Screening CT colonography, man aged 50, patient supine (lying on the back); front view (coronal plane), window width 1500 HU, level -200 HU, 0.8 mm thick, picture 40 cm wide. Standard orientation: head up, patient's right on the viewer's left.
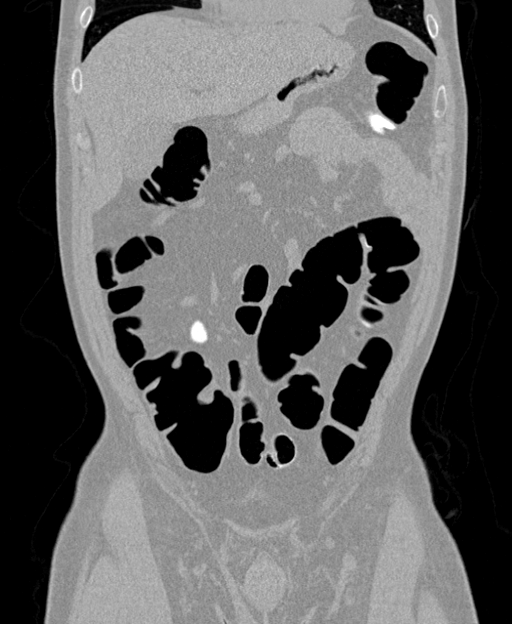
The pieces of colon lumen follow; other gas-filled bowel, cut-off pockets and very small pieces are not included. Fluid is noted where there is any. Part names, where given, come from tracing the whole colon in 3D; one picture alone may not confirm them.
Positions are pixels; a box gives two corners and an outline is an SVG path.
The open lumen of the colon shows in 8 places.
| Part | Side | Place | Width | Content |
| --- | --- | --- | --- | --- |
| cecum | on the patient's right | outline M191 351L200 356L211 375L196 394L197 403L211 404L214 392L219 390L232 407L224 449L217 466L210 471L188 467L176 451L167 437L178 424L176 421L158 428L157 405L148 400L147 393L159 384L161 376L141 388L134 374L141 362L159 359L169 352L175 353L170 367L178 369Z | 4.0 cm | gas |
| hepatic flexure running into the ascending colon | on the patient's right | outline M191 126L199 129L206 138L208 165L202 164L198 171L203 178H192L198 184L192 188L196 192L193 197L181 201L172 196L165 197L164 200L170 204L157 201L144 182L148 179L154 189L161 193V186L152 177V173L157 167H163L164 155L175 142L177 132Z | 2.9 cm | gas |
| sigmoid colon | on the patient's left | outline M380 217L399 219V225L406 228L418 247L412 260L385 269L387 273L402 271L408 280L407 287L391 302L368 291L370 281L377 275L368 265L373 247L365 234L359 232L358 278L349 283L341 275L335 276L347 293L341 312L328 326H318V340L304 354L289 353L294 361L289 370L275 379L269 378L260 363L258 338L278 290L292 286L290 277L296 269L304 271L303 260L320 241Z | 4.2 cm | gas |
| sigmoid colon | on the patient's left | x1=278 y1=375 x2=322 y2=428 | 2.8 cm | gas |
| sigmoid colon | on the patient's left | x1=322 y1=426 x2=353 y2=463 | 2.0 cm | gas |
| sigmoid colon | on the patient's left | outline M372 338L387 342L391 355L369 400L364 419L354 429L332 416L331 409L335 400L333 392L347 366L352 364L360 369L367 368L359 357Z | 3.0 cm | gas |
| sigmoid colon | on the patient's left | x1=362 y1=308 x2=381 y2=321 | 0.9 cm | gas |
| splenic flexure | on the patient's left | outline M382 42L398 45L410 57L421 61L427 69L417 95L412 97L411 106L405 111L404 119L398 123L385 115L377 102L378 87L390 80L382 74L371 72L366 63L369 50Z | 2.7 cm | gas-filled; some tagged residue lies along the wall |